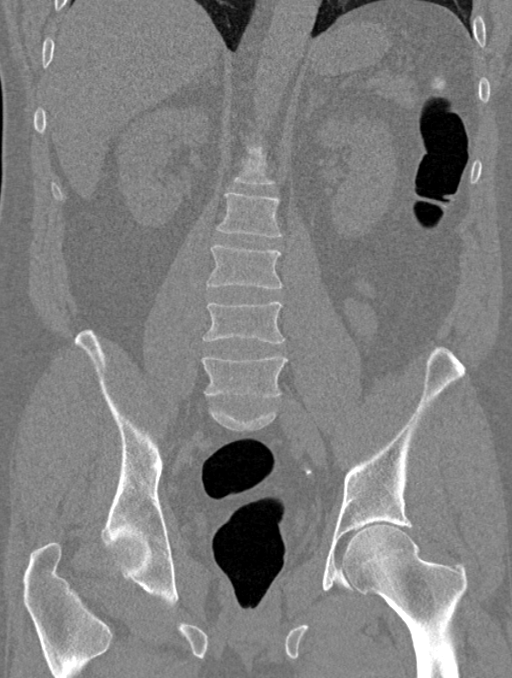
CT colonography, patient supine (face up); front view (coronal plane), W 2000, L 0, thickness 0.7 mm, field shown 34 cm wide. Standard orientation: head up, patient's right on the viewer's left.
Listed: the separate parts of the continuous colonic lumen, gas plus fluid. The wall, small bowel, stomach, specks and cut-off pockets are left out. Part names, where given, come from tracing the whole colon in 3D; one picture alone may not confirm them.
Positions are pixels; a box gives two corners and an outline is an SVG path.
4 separate pieces of colon lumen.
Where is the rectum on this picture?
Near the midline, x1=213 y1=500 x2=283 y2=606, 4.4 cm wide, gas only.
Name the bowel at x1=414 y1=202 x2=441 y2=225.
Descending colon, 1.4 cm wide, gas only.
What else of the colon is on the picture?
Upper rectum or lowest sigmoid colon, near the midline, x1=203 y1=440 x2=273 y2=498, 3.2 cm wide, gas-filled, no fluid.
Descending colon near the left colic (splenic) flexure, on the patient's left, x1=416 y1=101 x2=467 y2=200, 2.8 cm wide, filled with gas.